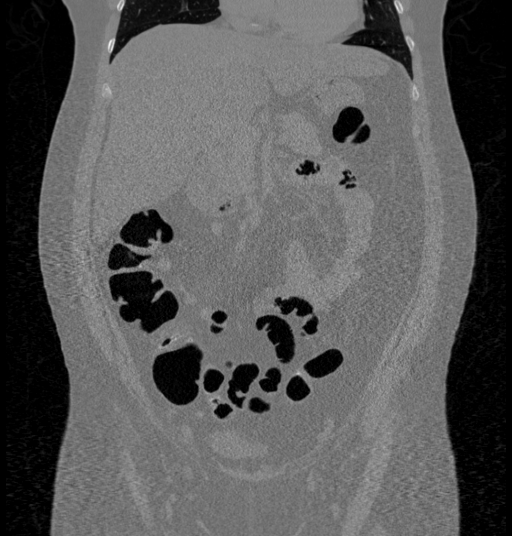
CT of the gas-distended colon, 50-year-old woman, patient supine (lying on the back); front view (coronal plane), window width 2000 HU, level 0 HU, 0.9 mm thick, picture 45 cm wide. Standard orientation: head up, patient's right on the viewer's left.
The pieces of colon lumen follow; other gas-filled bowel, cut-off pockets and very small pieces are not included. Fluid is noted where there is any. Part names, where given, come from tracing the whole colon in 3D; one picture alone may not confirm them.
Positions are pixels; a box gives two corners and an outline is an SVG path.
The open lumen of the colon shows in 8 places.
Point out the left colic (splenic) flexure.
On the patient's left, outline M348 107L356 108L359 110L362 115V120L355 130L344 137L343 141H338L333 134V126L337 123L340 113Z, 1.9 cm wide; on the patient's left, x1=354 y1=126 x2=369 y2=142, 0.8 cm wide.
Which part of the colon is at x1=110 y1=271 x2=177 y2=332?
Ascending colon near the cecum, 2.7 cm wide.
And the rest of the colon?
Ascending colon near the hepatic flexure, on the patient's right, outline M119 244L122 247H126L129 250L126 251V254L130 259L132 258L134 260L136 258L132 253H134L136 256L137 255L147 257L141 259L136 265L133 266L126 267L123 265L118 268H111L108 264L110 254L114 246Z, 1.5 cm wide.
Hepatic flexure running into the ascending colon, on the patient's right, outline M150 210H154L161 220L170 227L171 238L165 242L162 241V230L159 227L155 230V238L149 236L146 239V245H136L135 243L125 242L121 236L123 235L121 231L124 225L130 220L133 214L142 213L148 216V211Z, 2.2 cm wide.
Cecum, on the patient's right, x1=153 y1=345 x2=201 y2=404, 3.6 cm wide.
Sigmoid colon, on the patient's left, x1=287 y1=377 x2=309 y2=399, 1.7 cm wide.
Sigmoid colon, on the patient's left, outline M332 349L337 350L341 355L342 358L340 363L332 371L322 376L310 375L308 370L305 368L306 364L326 351Z, 1.7 cm wide.